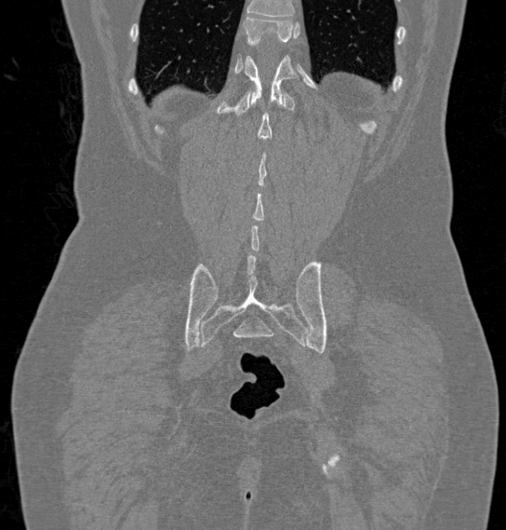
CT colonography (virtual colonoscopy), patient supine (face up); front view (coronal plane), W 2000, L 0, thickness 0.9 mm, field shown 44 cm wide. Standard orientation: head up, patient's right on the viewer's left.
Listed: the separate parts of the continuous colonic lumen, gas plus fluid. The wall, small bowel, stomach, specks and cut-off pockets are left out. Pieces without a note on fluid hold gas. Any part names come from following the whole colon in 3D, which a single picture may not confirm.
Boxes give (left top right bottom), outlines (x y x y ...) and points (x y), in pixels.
Colon lumen: one piece.
1. Rectum, near the midline: outline (246 353 255 358 267 358 282 376 283 381 283 386 274 389 278 397 268 405 256 408 249 418 231 407 233 395 245 383 254 384 257 380 254 373 243 370 241 360); 2.3 cm wide.